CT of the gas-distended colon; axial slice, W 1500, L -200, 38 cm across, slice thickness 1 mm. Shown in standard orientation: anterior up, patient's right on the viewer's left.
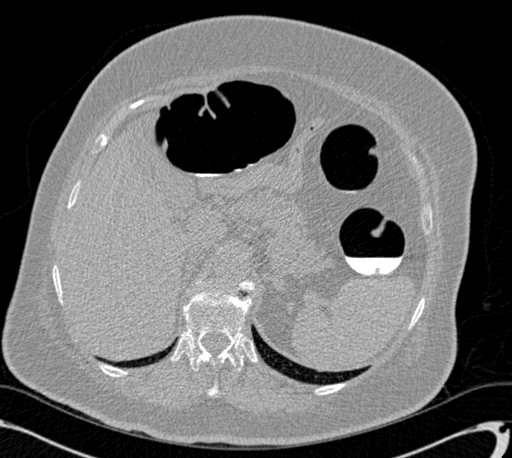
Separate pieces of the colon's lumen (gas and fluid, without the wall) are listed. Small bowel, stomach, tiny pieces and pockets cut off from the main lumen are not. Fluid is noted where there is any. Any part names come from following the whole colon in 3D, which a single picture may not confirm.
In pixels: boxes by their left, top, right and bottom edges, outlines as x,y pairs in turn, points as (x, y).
Patient supine (lying on the back): fluid settles along the back wall.
Height: about 13 cm above the top of the iliac crests. The open lumen of the colon shows in 3 places.
Colon, across the midline, at (l=156, t=81, r=295, b=176): 4.9 cm wide. Colon, on the patient's left, at (l=321, t=125, r=377, b=189): 3.5 cm wide. Colon, on the patient's left, at (l=340, t=209, r=403, b=274): 2.8 cm wide, about 25% fluid, contrast-tagged, about 940 HU, up to 15 mm deep, fluid at (l=346, t=255, r=401, b=274).